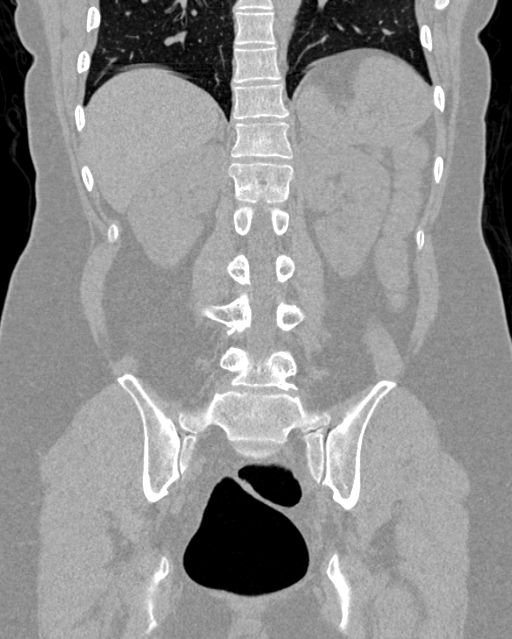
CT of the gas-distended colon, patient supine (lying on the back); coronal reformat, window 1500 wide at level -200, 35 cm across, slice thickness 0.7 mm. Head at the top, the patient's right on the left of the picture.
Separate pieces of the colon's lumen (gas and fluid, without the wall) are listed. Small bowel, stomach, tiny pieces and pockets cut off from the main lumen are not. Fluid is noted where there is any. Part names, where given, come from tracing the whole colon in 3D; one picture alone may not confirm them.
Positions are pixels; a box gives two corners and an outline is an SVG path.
Colon lumen: 3 pieces.
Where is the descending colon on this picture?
On the patient's left, outline M403 135L420 139L427 153L426 162L416 169L414 177L418 182L415 187L419 198L415 213L417 224L405 239L408 282L398 296L404 299L403 302L396 307L391 303L394 294L378 278L374 258L377 244L384 238L385 228L394 214L393 200L400 190L395 179L392 142Z, 2.3 cm wide, filled with fluid, untagged (50 HU).
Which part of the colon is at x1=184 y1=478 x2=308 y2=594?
Rectum, 6.4 cm wide.
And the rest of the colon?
Upper rectum or lowest sigmoid colon, near the midline, x1=239 y1=466 x2=300 y2=505, 2.3 cm wide.